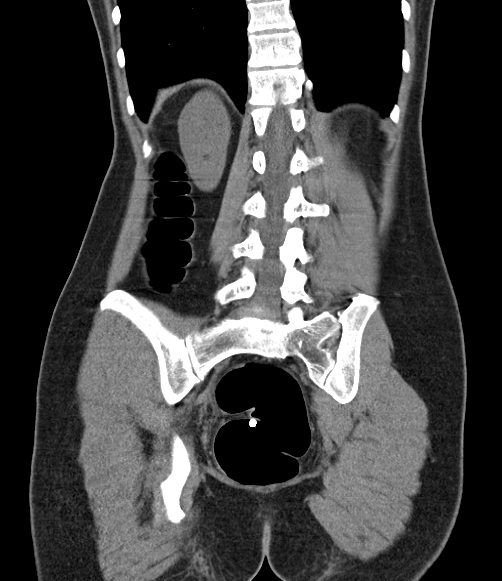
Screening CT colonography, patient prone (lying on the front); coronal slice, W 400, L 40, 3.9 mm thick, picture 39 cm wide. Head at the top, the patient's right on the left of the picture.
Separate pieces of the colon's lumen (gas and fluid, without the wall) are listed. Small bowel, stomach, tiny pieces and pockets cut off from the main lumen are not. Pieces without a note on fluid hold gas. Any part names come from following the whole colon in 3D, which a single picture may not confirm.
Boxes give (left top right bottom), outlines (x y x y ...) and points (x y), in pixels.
The open lumen of the colon shows in 5 places.
1. Ascending colon near the cecum, on the patient's right: (148 219 191 282); 2.1 cm wide.
2. Ascending colon near the hepatic flexure, on the patient's right: (155 156 185 178); 1.6 cm wide.
3. Ascending colon near the hepatic flexure, on the patient's right: (156 182 188 195); 1.1 cm wide.
4. Ascending colon, on the patient's right: (156 198 191 215); 1.4 cm wide.
5. Rectum near the sigmoid colon, near the midline: (215 365 309 483); 4.0 cm wide; gas-filled; some tagged residue lies along the wall.